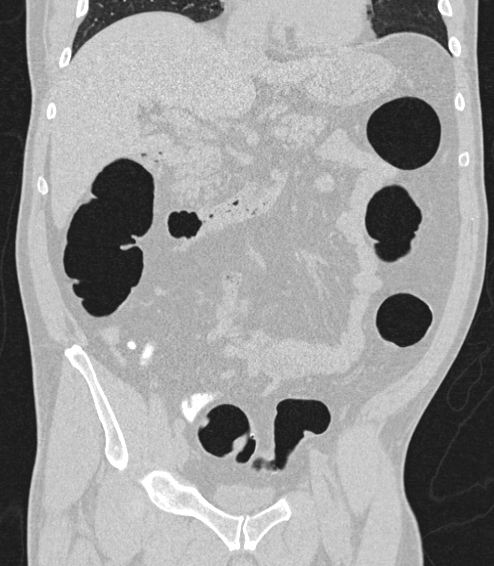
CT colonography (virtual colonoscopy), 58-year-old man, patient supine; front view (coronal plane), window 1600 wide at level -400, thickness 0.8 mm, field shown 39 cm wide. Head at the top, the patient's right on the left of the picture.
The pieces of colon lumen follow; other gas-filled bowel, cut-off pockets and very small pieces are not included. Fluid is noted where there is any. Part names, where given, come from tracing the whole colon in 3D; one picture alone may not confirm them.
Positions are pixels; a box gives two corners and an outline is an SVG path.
7 separate pieces of colon lumen.
1. Ascending colon, on the patient's right: x1=64 y1=159 x2=153 y2=315; 4.4 cm wide.
2. Upper rectum or lowest sigmoid colon: x1=199 y1=404 x2=248 y2=455; 2.8 cm wide.
3. Sigmoid colon, near the midline: outline M248 439L254 440L253 451L246 461H237V455L244 449L248 442Z; 0.8 cm wide.
4. Sigmoid colon, on the patient's left: outline M286 399L321 402L328 411L329 421L326 428L319 433L304 429L302 437L285 456L283 466L274 468L275 465L271 462L276 459L277 406Z; 2.6 cm wide.
5. Descending colon, on the patient's left: x1=366 y1=185 x2=420 y2=260; 4.0 cm wide.
6. Left colic (splenic) flexure, on the patient's left: x1=367 y1=97 x2=439 y2=169; 5.4 cm wide.
7. Junction of the sigmoid and descending colon, on the patient's left: x1=377 y1=294 x2=431 y2=346; 3.9 cm wide.